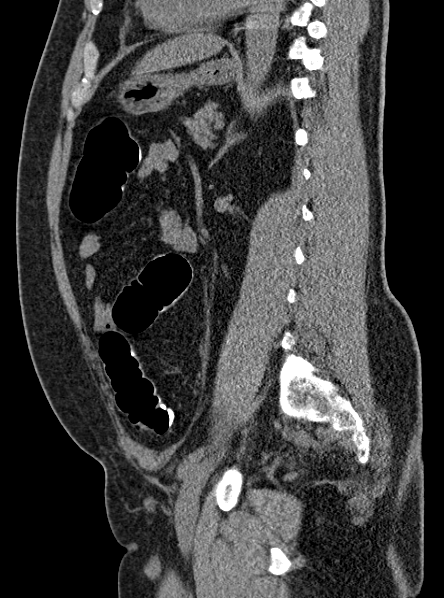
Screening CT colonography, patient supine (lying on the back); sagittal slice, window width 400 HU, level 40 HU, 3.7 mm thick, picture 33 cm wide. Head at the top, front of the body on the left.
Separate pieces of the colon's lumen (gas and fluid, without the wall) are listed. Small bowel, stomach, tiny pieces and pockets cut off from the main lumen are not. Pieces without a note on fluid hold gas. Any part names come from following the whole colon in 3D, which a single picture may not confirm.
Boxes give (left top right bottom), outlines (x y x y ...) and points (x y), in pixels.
The plane lies 4 cm left of the midline. Colon lumen: 4 pieces.
| Part | Place | Width | Content |
| --- | --- | --- | --- |
| transverse colon | outline (111 119 122 125 127 138 136 145 137 160 133 168 123 170 124 181 118 186 120 193 113 206 87 221 72 208 73 188 85 157 89 134) | 3.5 cm | gas |
| sigmoid colon near the descending colon | outline (108 333 116 333 122 338 129 356 136 362 139 378 148 382 152 388 150 395 157 399 149 416 160 409 164 411 163 405 172 412 172 422 164 430 158 431 156 425 148 425 143 418 133 422 131 413 119 406 119 391 112 383 107 362 100 352 101 340) | 2.4 cm | under 5% fluid, tagged (820 HU), up to 7 mm deep, fluid at (164 410 173 425) |
| sigmoid colon | outline (134 282 146 291 161 308 156 309 152 320 145 327 136 331 129 331 116 322 113 311 125 288 133 288 135 286) | 2.9 cm | gas |
| sigmoid colon | (140 255 190 303) | 3.0 cm | gas |